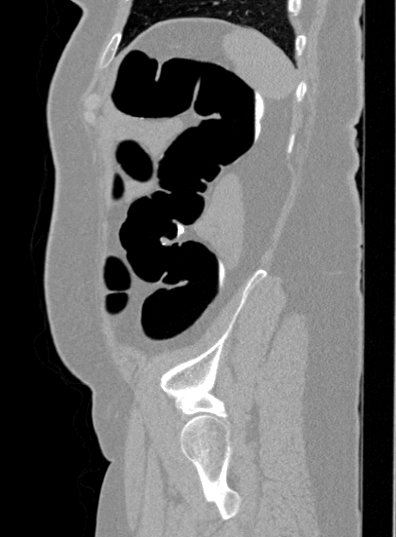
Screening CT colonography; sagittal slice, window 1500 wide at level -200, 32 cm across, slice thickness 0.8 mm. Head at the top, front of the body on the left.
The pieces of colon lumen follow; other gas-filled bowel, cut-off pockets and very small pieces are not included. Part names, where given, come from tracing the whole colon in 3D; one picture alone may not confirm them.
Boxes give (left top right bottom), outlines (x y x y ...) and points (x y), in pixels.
The fluid lies against the posterior wall of the bowel, so the patient is supine (face up).
The plane lies 11 cm left of the midline. Colon lumen: 5 pieces.
Sigmoid colon at (104 257 129 289): 1.9 cm wide, gas-filled, no fluid. Sigmoid colon at (107 293 126 312): 1.5 cm wide, no fluid. Descending colon near the sigmoid colon at outline (132 51 156 60 155 82 172 58 212 63 257 92 263 104 257 138 234 160 218 164 211 180 199 179 206 186 195 192 203 200 199 215 188 224 172 218 175 236 158 239 165 247 199 243 223 265 222 284 200 315 166 338 145 332 143 304 156 290 189 281 165 283 166 270 152 282 138 276 120 229 136 200 172 192 160 185 158 169 177 137 203 120 222 117 218 111 195 110 200 77 189 106 172 116 119 109 112 94 120 65): 4.0 cm wide, a little fluid, contrast-tagged, about 650 HU, up to 9 mm deep, fluid at (253 92 263 139) and (217 262 223 285). Transverse colon at (113 175 122 198): 0.8 cm wide, no fluid. Transverse colon at (116 140 152 180): 2.2 cm wide, no fluid.